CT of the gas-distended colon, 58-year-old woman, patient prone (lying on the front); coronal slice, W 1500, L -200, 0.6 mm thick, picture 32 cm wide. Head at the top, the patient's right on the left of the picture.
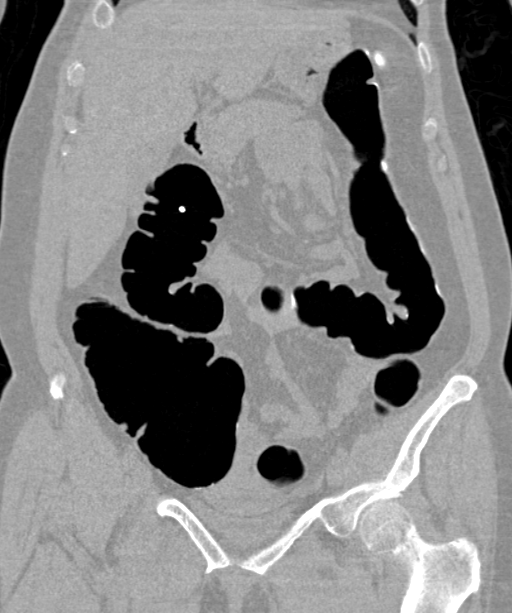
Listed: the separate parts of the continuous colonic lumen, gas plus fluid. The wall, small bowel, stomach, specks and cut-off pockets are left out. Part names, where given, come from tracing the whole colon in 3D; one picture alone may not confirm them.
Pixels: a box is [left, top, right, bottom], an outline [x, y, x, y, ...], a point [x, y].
6 separate pieces of colon lumen.
Cecum near the ascending colon, on the patient's right, at outline [99, 302, 113, 306, 131, 320, 170, 331, 179, 343, 189, 337, 205, 339, 213, 349, 206, 367, 226, 358, 240, 368, 243, 391, 234, 425, 234, 450, 228, 469, 217, 481, 192, 487, 175, 481, 151, 463, 138, 443, 148, 423, 145, 421, 132, 436, 127, 431, 128, 423, 115, 421, 105, 409, 86, 366, 90, 345, 77, 342, 73, 328, 79, 319, 78, 308]: 5.9 cm wide, gas only. Transverse colon running into the hepatic flexure, on the patient's right, at [122, 164, 223, 331]: 3.6 cm wide, gas-filled, no fluid. Sigmoid colon, near the midline, at [258, 446, 302, 479]: 1.9 cm wide, gas only. Transverse colon, near the midline, at [262, 288, 279, 309]: 1.1 cm wide, gas-filled, no fluid. Transverse colon near the left colic (splenic) flexure, on the patient's left, at outline [356, 51, 368, 53, 372, 75, 365, 84, 376, 87, 383, 135, 379, 162, 387, 166, 379, 170, 428, 264, 434, 290, 443, 305, 443, 314, 422, 348, 384, 357, 357, 352, 350, 336, 331, 336, 327, 326, 306, 323, 299, 316, 295, 296, 296, 289, 307, 289, 323, 281, 329, 291, 345, 286, 356, 298, 372, 294, 383, 306, 389, 325, 394, 323, 394, 315, 403, 321, 409, 318, 408, 307, 396, 302, 400, 289, 388, 285, 389, 273, 372, 261, 366, 239, 355, 227, 350, 190, 364, 161, 324, 105, 331, 71]: 3.1 cm wide, gas, with bright residue at its wall. Sigmoid colon, on the patient's left, at [375, 360, 418, 405]: 2.3 cm wide, gas only.